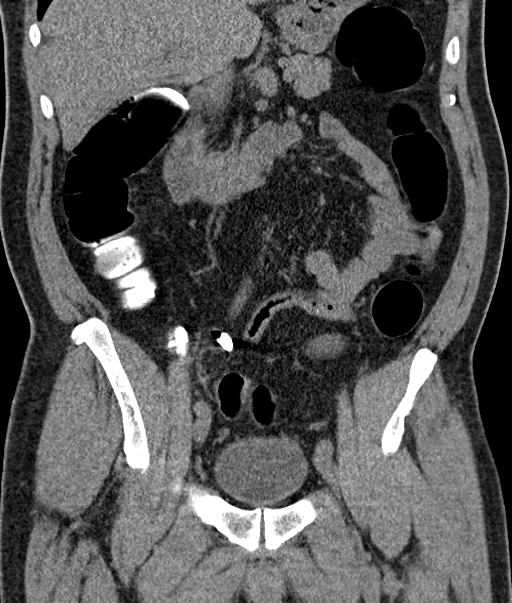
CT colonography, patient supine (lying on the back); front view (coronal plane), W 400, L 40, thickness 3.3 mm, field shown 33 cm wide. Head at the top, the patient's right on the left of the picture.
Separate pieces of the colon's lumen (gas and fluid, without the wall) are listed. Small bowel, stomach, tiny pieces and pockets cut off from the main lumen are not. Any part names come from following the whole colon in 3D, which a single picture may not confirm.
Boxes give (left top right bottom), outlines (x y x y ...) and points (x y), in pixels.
10 separate pieces of colon lumen.
Ascending colon near the hepatic flexure, on the patient's right, at outline (149 88 180 93 187 108 167 139 159 142 133 171 121 176 124 211 130 218 127 225 79 238 71 226 73 217 68 215 64 199 97 191 66 191 70 162 84 157 82 152 75 151 95 127 111 116 141 131 119 112 126 108 124 104 133 94): 3.6 cm wide, part gas, part fluid. Ascending colon near the cecum, on the patient's right, at (95 237 141 277): 2.1 cm wide, filled with fluid, tagged (410 HU). Cecum-ascending junction, on the patient's right, at (120 270 154 307): 1.4 cm wide, filled with fluid, contrast-tagged, about 570 HU. Cecum, on the patient's right, at (170 327 187 351): 0.8 cm wide, fluid-filled, almost no gas, tagged (1430 HU). Upper rectum or lowest sigmoid colon, near the midline, at outline (229 375 235 375 239 377 241 379 241 383 234 393 235 406 231 411 226 412 223 408 223 400 220 392 220 386 226 377): 1.0 cm wide, gas only. Upper rectum or lowest sigmoid colon, near the midline, at (258 396 269 417): 0.6 cm wide, gas only. Left colic (splenic) flexure, on the patient's left, at (338 9 423 87): 4.1 cm wide, no fluid. Descending colon, on the patient's left, at (374 282 420 334): 2.9 cm wide, gas only. Descending colon, on the patient's left, at (392 114 419 133): 1.1 cm wide, gas only. Descending colon, on the patient's left, at (394 135 444 217): 2.8 cm wide, filled with gas.